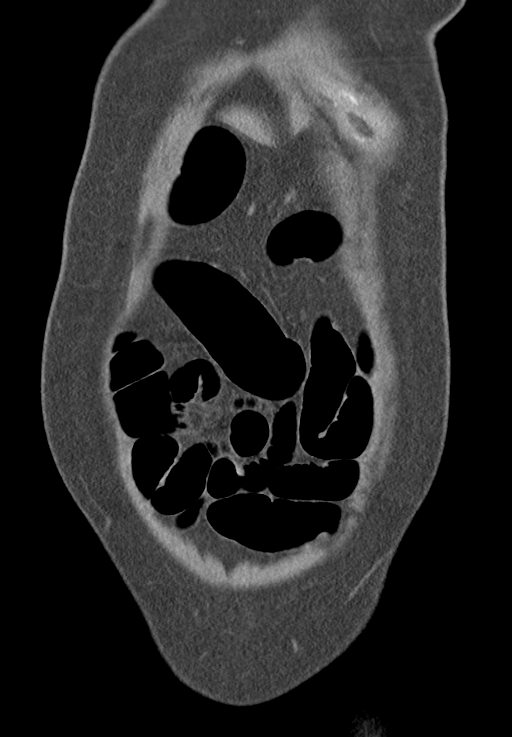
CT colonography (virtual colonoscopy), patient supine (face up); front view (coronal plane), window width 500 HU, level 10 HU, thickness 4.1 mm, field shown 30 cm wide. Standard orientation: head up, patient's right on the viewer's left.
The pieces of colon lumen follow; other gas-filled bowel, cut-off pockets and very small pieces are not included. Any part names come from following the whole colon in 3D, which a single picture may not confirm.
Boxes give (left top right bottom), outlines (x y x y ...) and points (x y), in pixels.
6 separate pieces of colon lumen.
Cecum, on the patient's right, at outline (137 343 148 345 153 352 157 353 161 363 149 372 141 374 120 387 115 388 113 360 118 353): 1.8 cm wide, filled with gas. Cecum, on the patient's right, at (116 373 168 434): 2.7 cm wide, filled with gas. Transverse colon, near the midline, at outline (194 263 234 280 263 308 284 339 297 345 303 370 292 391 267 396 243 388 225 372 174 309 161 288 162 274 173 265): 4.0 cm wide, filled with gas. Transverse colon running into the hepatic flexure, on the patient's right, at (174 130 242 220): 3.3 cm wide, gas only. Sigmoid colon, near the midline, at (208 495 336 549): 2.9 cm wide, filled with gas. Transverse colon, near the midline, at (270 214 334 260): 2.4 cm wide, gas-filled, no fluid.